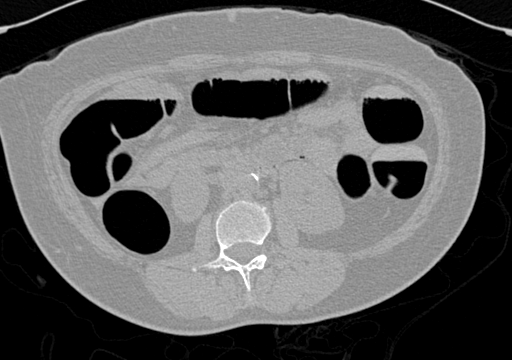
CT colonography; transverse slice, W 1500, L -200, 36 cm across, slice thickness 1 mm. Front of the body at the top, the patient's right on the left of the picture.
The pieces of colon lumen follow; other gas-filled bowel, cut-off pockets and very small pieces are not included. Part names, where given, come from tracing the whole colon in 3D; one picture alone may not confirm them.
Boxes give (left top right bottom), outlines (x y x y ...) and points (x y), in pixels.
Position: prone (lying on the front), as the fluid layers on the anterior side.
Level: about 8 cm above the iliac crests. The open lumen of the colon shows in 6 places.
Transverse colon, on the patient's right, at outline (147 78 175 88 177 98 171 112 167 112 165 99 160 99 161 117 145 131 130 137 122 137 110 122 110 131 119 143 106 155 104 168 109 186 101 194 85 194 77 187 71 163 61 151 61 135 75 117 101 101 106 92): 3.5 cm wide, fluid fills about 20%, not tagged, about 40 HU, up to 16 mm deep, fluid at (100 78 177 100). Ascending colon, on the patient's right, at (103 191 169 253): 3.8 cm wide, filled with gas. Transverse colon, on the patient's right, at (113 154 131 180): 1.2 cm wide, no fluid. Transverse colon, across the midline, at (192 69 326 118): 3.4 cm wide, about 15% fluid, untagged (20 HU), fluid at (217 69 298 86) and (309 75 324 81). Transverse colon, on the patient's left, at (363 90 422 142): 3.5 cm wide, fluid fills about 10%, untagged (80 HU), up to 7 mm deep, fluid at (365 90 410 99). Descending colon, on the patient's left, at outline (415 149 421 150 426 158 422 185 412 196 398 197 392 192 399 181 398 179 393 174 388 173 388 180 384 186 382 185 375 175 373 164 378 161 378 158 410 157): 2.1 cm wide, fluid fills about 15%, not tagged, about 90 HU, fluid at (398 149 426 163).